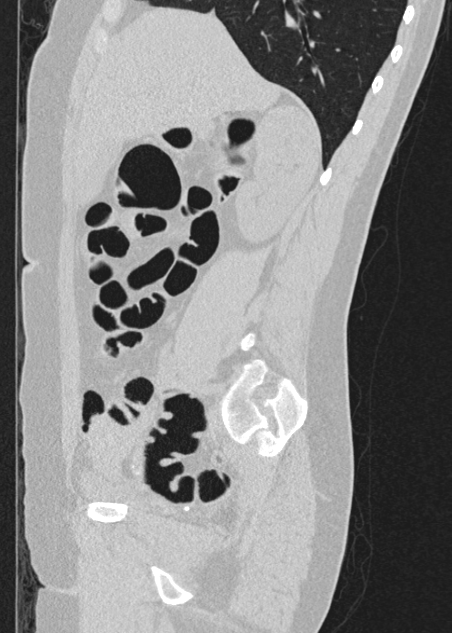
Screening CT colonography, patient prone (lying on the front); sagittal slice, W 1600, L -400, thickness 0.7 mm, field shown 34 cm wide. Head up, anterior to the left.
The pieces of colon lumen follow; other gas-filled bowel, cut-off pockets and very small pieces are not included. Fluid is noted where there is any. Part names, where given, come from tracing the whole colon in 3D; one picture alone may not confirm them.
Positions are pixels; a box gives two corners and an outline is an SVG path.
The plane lies 4 cm right of the midline. The open lumen of the colon shows in 4 places.
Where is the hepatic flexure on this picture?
x1=229 y1=120 x2=253 y2=145, 1.6 cm wide.
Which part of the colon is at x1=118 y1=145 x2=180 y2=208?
Transverse colon, 3.6 cm wide.
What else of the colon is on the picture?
Sigmoid colon, outline M183 394L202 405L205 425L203 429L190 434L197 440L192 452L171 451L168 454L171 457H161L157 462L161 467L176 463L182 466L181 471L168 481V489L172 493L178 491L184 477L193 480L191 499L174 502L147 483L145 455L148 454L147 446L156 440L151 435L152 431L157 430L161 435L167 433L168 429L159 424L160 419L169 421L174 415L170 410H165L166 400Z, 2.2 cm wide.
Sigmoid colon, x1=198 y1=470 x2=228 y2=500, 1.7 cm wide.